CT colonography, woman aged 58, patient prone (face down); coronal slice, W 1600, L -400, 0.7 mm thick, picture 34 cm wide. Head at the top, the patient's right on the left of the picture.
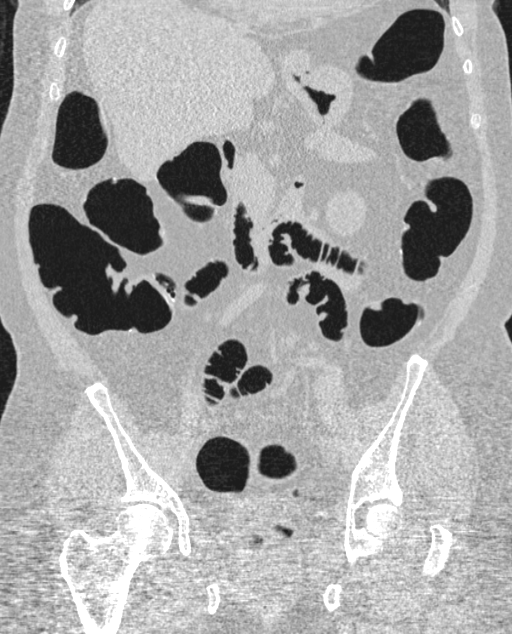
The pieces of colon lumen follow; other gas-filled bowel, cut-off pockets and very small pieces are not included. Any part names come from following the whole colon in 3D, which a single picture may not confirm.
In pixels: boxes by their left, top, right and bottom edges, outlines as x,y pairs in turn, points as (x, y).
Colon lumen: 11 pieces.
Colon, on the patient's right, at outline (37,205,59,206,115,247,125,266,117,271,108,262,104,268,105,277,111,279,112,294,116,294,124,280,127,297,133,286,148,282,168,307,167,323,145,332,134,325,128,329,104,329,96,334,77,328,78,315,64,314,55,306,54,296,63,287,46,286,39,272,41,265,35,262,29,222): 4.2 cm wide, gas-filled, no fluid. Colon, on the patient's right, at (l=53, t=92, r=106, b=168): 3.2 cm wide, filled with gas. Colon, on the patient's right, at (l=84, t=179, r=160, b=252): 3.7 cm wide, filled with gas. Colon, on the patient's right, at outline (196,142,209,143,217,149,220,159,218,176,225,190,222,204,214,203,209,195,204,194,180,193,173,197,159,181,157,175,161,166,167,161,173,161): 3.0 cm wide, gas-filled, no fluid. Colon, on the patient's right, at (l=184, t=204, r=210, b=220): 0.9 cm wide, gas only. Colon, near the midline, at (l=197, t=438, r=248, b=491): 3.3 cm wide, no fluid. Colon, near the midline, at (l=260, t=446, r=294, b=477): 1.8 cm wide, gas-filled, no fluid. Colon, on the patient's left, at (l=358, t=10, r=443, b=80): 3.7 cm wide, no fluid. Colon, on the patient's left, at (l=361, t=298, r=417, b=346): 2.2 cm wide, gas-filled, no fluid. Colon, on the patient's left, at (l=397, t=101, r=447, b=160): 2.7 cm wide, gas-filled, no fluid. Colon, on the patient's left, at (l=402, t=178, r=471, b=279): 2.9 cm wide, filled with gas.